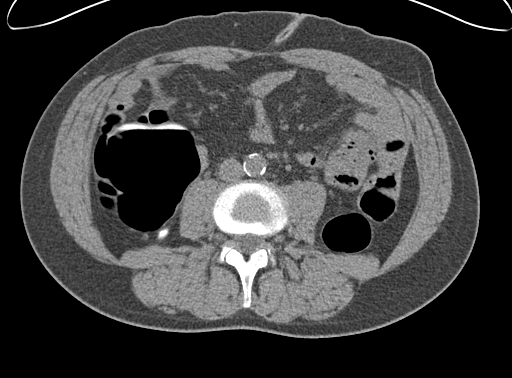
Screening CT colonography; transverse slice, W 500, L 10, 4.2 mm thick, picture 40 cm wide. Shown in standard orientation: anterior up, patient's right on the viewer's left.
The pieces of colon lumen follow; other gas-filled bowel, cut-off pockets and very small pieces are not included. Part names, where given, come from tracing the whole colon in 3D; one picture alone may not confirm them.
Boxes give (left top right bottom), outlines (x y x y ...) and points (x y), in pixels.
The fluid lies against the front wall of the bowel, so the patient is prone (lying on the front).
Level: about 2 cm above the iliac crests. 2 separate pieces of colon lumen.
| Part | Side | Place | Width | Content |
| --- | --- | --- | --- | --- |
| cecum | on the patient's right | (95 124 198 229) | 6.0 cm | 5% of it is fluid, tagged (270 HU), up to 7 mm deep, fluid at (119 124 183 132) |
| descending colon | on the patient's left | (323 214 369 250) | 2.7 cm | no fluid |